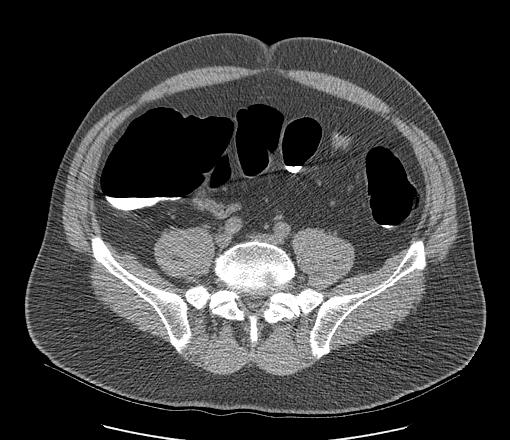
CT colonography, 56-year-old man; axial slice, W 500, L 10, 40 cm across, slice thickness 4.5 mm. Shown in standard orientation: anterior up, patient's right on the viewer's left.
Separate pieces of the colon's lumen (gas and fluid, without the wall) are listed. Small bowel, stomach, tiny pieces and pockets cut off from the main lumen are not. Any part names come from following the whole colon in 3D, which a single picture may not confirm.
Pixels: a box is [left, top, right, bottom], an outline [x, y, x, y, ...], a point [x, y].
Position: supine (lying on the back), as the fluid layers on the back side.
Level: about 2 cm below the iliac crests. Colon lumen: 6 pieces.
| Part | Side | Place | Width | Content |
| --- | --- | --- | --- | --- |
| ascending colon | on the patient's right | [102, 108, 232, 209] | 5.9 cm | about 5% fluid, tagged (1080 HU), up to 12 mm deep, fluid at [107, 195, 163, 209] |
| cecum near the ascending colon | on the patient's right | [214, 159, 228, 182] | 1.0 cm | gas-filled, no fluid |
| sigmoid colon | near the midline | [237, 110, 266, 173] | 2.0 cm | no fluid |
| sigmoid colon | near the midline | outline [254, 106, 267, 107, 273, 110, 279, 116, 280, 123, 277, 138, 275, 144, 272, 147, 266, 140, 264, 132, 251, 110, 251, 107] | 1.6 cm | filled with gas |
| sigmoid colon | on the patient's left | [284, 118, 320, 165] | 2.6 cm | gas, with bright residue at its wall |
| sigmoid-descending junction | on the patient's left | [368, 148, 413, 227] | 3.1 cm | filled with gas |